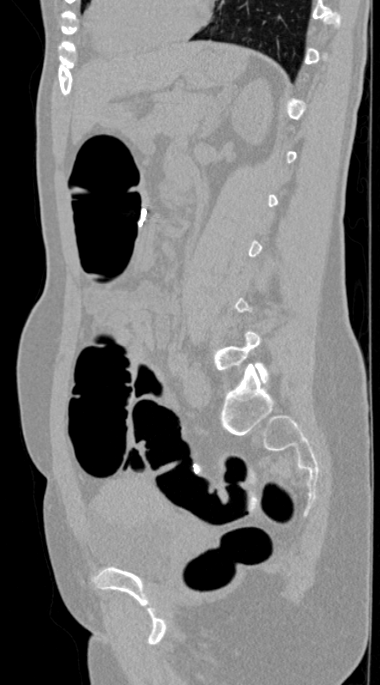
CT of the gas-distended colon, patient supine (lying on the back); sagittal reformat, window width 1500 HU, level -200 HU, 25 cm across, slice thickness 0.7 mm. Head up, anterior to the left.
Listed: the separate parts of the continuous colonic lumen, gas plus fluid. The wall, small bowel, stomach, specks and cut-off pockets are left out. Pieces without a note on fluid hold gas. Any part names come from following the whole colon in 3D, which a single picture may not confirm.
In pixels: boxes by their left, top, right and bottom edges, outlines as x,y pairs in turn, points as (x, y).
The plane lies 3 cm left of the midline. 5 separate pieces of colon lumen.
1. Transverse colon near the right colic (hepatic) flexure: (l=69, t=135, r=145, b=280); 4.3 cm wide; under 5% fluid, tagged (1800 HU), up to 6 mm deep, fluid at (l=137, t=206, r=145, b=227).
2. Transverse colon: (l=69, t=337, r=131, b=477); 3.8 cm wide.
3. Sigmoid colon: outline (142,400,153,401,174,413,180,439,189,450,190,471,206,481,208,494,215,491,223,505,230,500,226,462,231,457,243,462,244,478,236,484,244,491,254,491,250,514,212,524,166,496,156,478,171,471,181,460,151,466,146,456,150,449,145,446,147,441,136,442,135,436,133,410); 2.6 cm wide; under 5% fluid, near 160 HU, up to 7 mm deep, fluid at (l=245, t=490, r=254, b=514).
4. Rectum: outline (241,528,257,528,264,532,270,541,269,555,257,563,235,562,234,573,225,585,211,589,187,585,184,577,187,565,201,554,219,548,223,535); 2.5 cm wide.
5. Rectosigmoid region: (l=262, t=484, r=292, b=521); 1.8 cm wide.